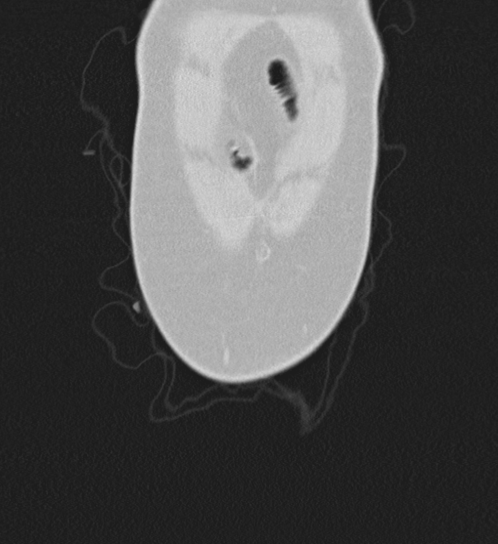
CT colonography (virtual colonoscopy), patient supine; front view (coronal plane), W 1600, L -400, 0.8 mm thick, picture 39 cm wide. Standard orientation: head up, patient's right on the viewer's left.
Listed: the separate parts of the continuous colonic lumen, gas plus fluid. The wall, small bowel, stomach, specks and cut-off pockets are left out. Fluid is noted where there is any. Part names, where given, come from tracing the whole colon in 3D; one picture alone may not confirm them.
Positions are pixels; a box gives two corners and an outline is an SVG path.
The open lumen of the colon shows in one place.
1. Colonic loop, near the midline: x1=269 y1=62 x2=285 y2=87; 1.1 cm wide.